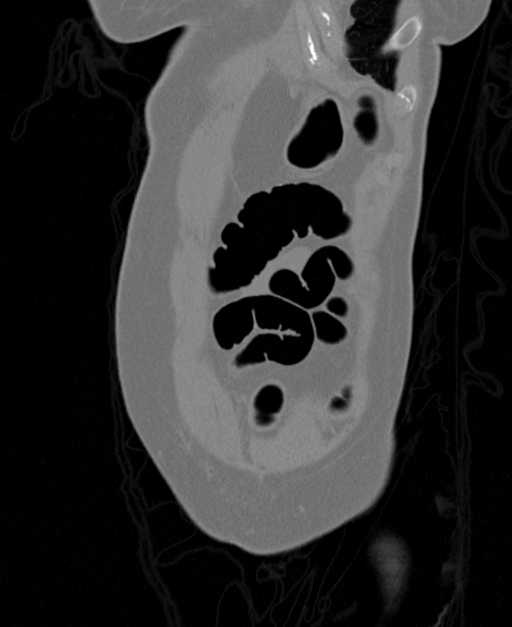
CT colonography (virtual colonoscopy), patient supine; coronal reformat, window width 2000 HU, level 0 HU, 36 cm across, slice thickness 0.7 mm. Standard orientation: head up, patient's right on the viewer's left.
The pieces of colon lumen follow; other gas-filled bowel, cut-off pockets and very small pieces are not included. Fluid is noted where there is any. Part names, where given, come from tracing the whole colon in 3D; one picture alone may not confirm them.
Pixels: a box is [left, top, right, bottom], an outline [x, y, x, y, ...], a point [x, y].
The open lumen of the colon shows in 3 places.
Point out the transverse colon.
Across the midline, outline [304, 183, 319, 186, 337, 198, 348, 220, 347, 227, 327, 238, 316, 234, 310, 225, 301, 237, 292, 228, 290, 241, 266, 261, 248, 284, 217, 290, 210, 280, 210, 270, 216, 268, 214, 254, 219, 247, 228, 247, 222, 239, 227, 224, 244, 227, 238, 214, 248, 198, 260, 192, 270, 194, 274, 187], 3.6 cm wide; left colic (splenic) flexure running into the transverse colon, on the patient's left, [355, 110, 375, 138], 1.4 cm wide.
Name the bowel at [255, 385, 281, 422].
Sigmoid colon, 1.7 cm wide.